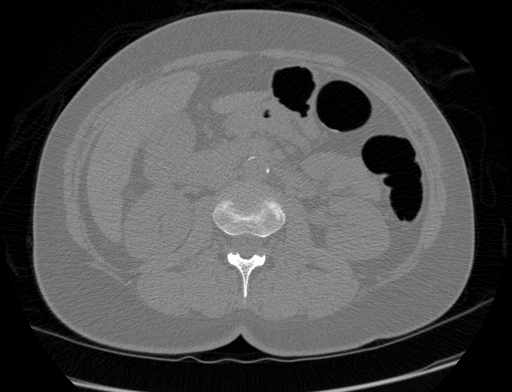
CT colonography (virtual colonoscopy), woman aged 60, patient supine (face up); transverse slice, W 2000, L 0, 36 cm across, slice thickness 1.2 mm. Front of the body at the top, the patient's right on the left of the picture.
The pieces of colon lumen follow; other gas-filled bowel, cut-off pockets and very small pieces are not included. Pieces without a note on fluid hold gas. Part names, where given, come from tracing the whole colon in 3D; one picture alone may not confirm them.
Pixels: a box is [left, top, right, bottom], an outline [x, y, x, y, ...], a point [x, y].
Height: about 8 cm above the iliac crests. The open lumen of the colon shows in 2 places.
Transverse colon, on the patient's left, at [317, 81, 370, 130]: 3.3 cm wide. Descending colon, on the patient's left, at outline [378, 136, 405, 139, 414, 152, 413, 161, 420, 171, 421, 200, 411, 219, 400, 219, 392, 205, 390, 197, 393, 187, 384, 182, 390, 174, 372, 171, 363, 159, 365, 144]: 2.6 cm wide.